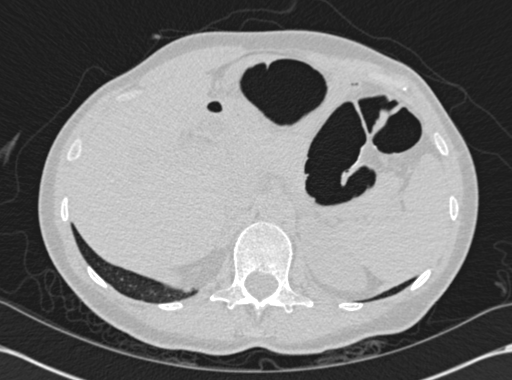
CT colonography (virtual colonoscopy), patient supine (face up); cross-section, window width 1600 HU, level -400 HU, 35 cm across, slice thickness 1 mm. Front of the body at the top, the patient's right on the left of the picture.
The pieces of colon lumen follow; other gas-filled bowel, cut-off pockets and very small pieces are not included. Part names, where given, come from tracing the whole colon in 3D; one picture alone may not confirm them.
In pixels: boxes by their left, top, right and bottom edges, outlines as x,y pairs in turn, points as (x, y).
Height: about 12 cm above the top of the iliac crests. 4 separate pieces of colon lumen.
Transverse colon, near the midline, at (l=241, t=60, r=326, b=124): 4.0 cm wide, no fluid. Descending colon running into the splenic flexure, on the patient's left, at outline (348,102,360,120,365,140,353,163,340,173,339,183,344,187,362,167,374,173,374,181,347,200,322,204,306,189,309,173,305,172,305,165,314,138,330,116): 3.1 cm wide, no fluid. Splenic flexure, on the patient's left, at outline (382,96,385,98,387,102,395,101,396,104,389,109,380,108,378,111,378,115,374,120,369,131,359,101,363,99): 1.3 cm wide, filled with gas. Splenic flexure, on the patient's left, at (l=373, t=108, r=420, b=152): 2.4 cm wide, gas only.